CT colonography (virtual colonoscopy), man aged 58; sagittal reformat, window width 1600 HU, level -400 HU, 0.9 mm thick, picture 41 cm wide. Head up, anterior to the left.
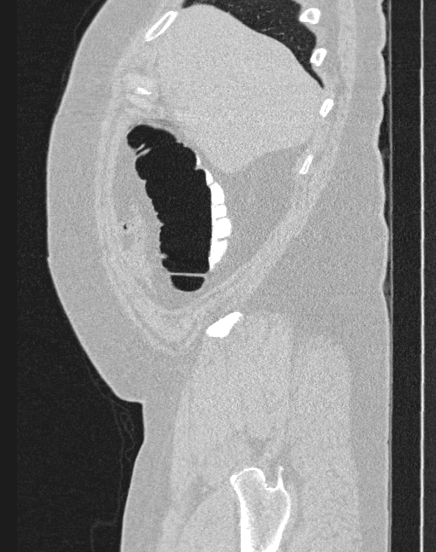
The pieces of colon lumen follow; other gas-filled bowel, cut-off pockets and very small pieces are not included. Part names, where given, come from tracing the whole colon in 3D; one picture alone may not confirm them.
Pixels: a box is [left, top, right, bottom], an outline [x, y, x, y, ...], a point [x, y].
The fluid lies against the posterior wall of the bowel, so the patient is supine.
The plane lies 14 cm right of the midline. Colon lumen: 2 pieces.
1. Ascending colon near the cecum: outline [139, 125, 165, 131, 175, 142, 184, 144, 199, 158, 199, 165, 193, 169, 208, 171, 211, 182, 222, 189, 230, 232, 220, 240, 226, 242, 224, 252, 211, 270, 171, 271, 163, 265, 168, 256, 161, 252, 164, 223, 147, 193, 147, 180, 136, 169, 137, 159, 151, 148, 137, 153, 145, 143, 132, 147, 128, 142, 128, 134]; 6.0 cm wide; fluid fills about 15%, tagged (540 HU), fluid at [195, 157, 199, 165] and [204, 171, 230, 270].
2. Cecum near the ascending colon: [171, 276, 203, 290]; 1.4 cm wide; gas-filled, no fluid.